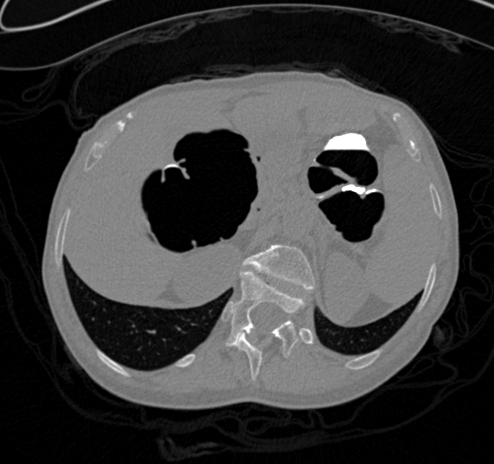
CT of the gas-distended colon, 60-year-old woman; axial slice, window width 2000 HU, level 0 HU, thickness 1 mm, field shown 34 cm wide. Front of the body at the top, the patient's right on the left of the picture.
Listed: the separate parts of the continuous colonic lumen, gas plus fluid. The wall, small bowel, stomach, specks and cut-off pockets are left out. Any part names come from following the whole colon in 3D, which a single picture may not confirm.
Boxes give (left top right bottom), outlines (x y x y ...) and points (x y), in pixels.
Patient prone (face down): fluid settles along the front wall.
The slice lies about 10 cm above the top of the iliac crests. Colon lumen: 4 pieces.
1. Right colic (hepatic) flexure, on the patient's right: (142 130 257 251); 4.6 cm wide; gas, with bright residue at its wall.
2. Splenic flexure, on the patient's left: outline (311 167 327 168 335 176 346 182 337 183 325 190 315 192 310 186 308 177 309 169); 1.6 cm wide; gas-filled, no fluid.
3. Splenic flexure, on the patient's left: outline (346 133 361 135 365 140 367 152 375 160 376 175 368 184 358 183 356 176 348 174 338 166 325 166 317 161 331 138); 2.5 cm wide; fluid fills about 35%, tagged bright, near 1650 HU, up to 13 mm deep, fluid at (324 133 368 151).
4. Descending colon running into the splenic flexure, on the patient's left: outline (350 184 367 190 375 189 383 199 380 216 372 225 369 236 357 241 346 239 343 232 336 229 337 226 319 206 321 202 340 193 344 186); 3.2 cm wide; fluid fills about 10%, tagged (1960 HU), fluid at (341 184 377 196).